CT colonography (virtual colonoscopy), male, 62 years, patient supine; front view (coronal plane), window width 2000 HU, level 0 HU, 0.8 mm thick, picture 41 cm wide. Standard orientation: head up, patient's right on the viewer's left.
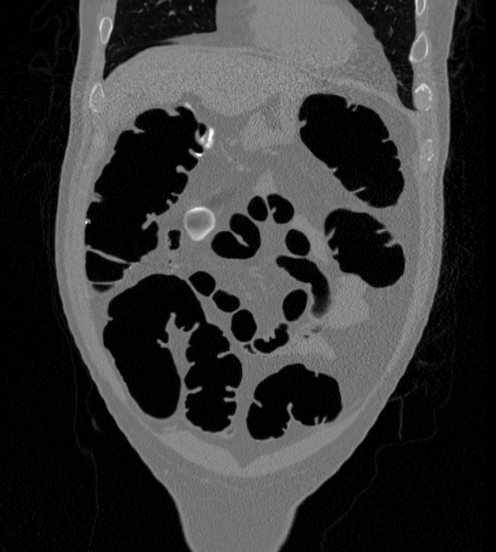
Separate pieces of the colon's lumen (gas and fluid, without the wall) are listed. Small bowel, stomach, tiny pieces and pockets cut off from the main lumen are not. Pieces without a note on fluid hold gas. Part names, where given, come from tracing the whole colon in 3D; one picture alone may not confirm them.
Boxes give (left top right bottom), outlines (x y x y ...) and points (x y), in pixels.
6 separate pieces of colon lumen.
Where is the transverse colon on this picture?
On the patient's left, outline (320 94 342 97 346 108 354 106 352 112 362 106 377 114 387 131 386 138 380 141 391 141 395 146 393 157 399 162 397 170 403 180 394 203 374 206 363 200 356 193 365 190 365 185 347 189 334 174 338 168 328 166 302 140 300 131 307 119 299 118 300 109 307 97), 4.9 cm wide; on the patient's left, outline (338 209 369 215 382 225 374 232 389 235 382 246 391 248 396 244 401 248 402 273 391 284 373 286 358 273 341 269 339 261 334 258 339 248 329 245 336 227 326 232 325 229 326 219), 3.6 cm wide.
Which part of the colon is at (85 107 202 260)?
Ascending colon near the hepatic flexure, 5.5 cm wide, gas-filled; some tagged residue lies along the wall.
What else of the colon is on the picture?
Ascending colon near the cecum, on the patient's right, (86 252 128 281), 1.9 cm wide.
Sigmoid colon, on the patient's right, outline (152 275 184 281 205 321 227 340 228 349 216 358 232 354 239 361 237 386 224 385 234 394 222 398 235 408 218 431 203 429 186 415 187 396 203 388 185 382 196 363 186 354 199 321 184 330 170 311 167 341 155 340 169 351 179 378 175 409 164 417 141 408 104 344 104 328 113 320 111 300), 4.5 cm wide.
Sigmoid colon, on the patient's left, outline (296 364 313 372 314 377 321 373 334 379 340 409 331 420 326 421 324 415 319 422 316 415 313 425 308 425 293 415 293 404 289 401 285 407 289 418 286 427 280 428 283 432 277 437 253 437 247 425 250 407 253 402 258 407 263 405 255 398 256 388 272 374), 3.3 cm wide.